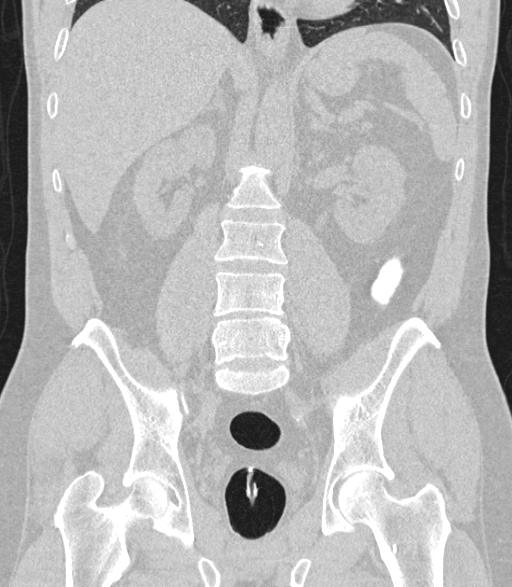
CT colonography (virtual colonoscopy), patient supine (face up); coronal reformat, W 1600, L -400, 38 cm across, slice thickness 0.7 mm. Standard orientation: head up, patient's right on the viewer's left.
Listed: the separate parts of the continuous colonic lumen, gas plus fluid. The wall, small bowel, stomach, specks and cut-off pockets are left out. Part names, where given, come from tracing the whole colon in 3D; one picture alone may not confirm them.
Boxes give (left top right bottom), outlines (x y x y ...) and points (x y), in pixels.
3 separate pieces of colon lumen.
Rectum, near the midline, at (226 469 284 538): 2.3 cm wide, gas-filled; some tagged residue lies along the wall. Rectosigmoid region, near the midline, at (230 413 279 448): 2.6 cm wide, gas only. Descending colon, on the patient's left, at outline (390 260 399 260 403 270 394 291 388 299 388 302 385 304 378 304 372 297 373 284 378 277 381 268): 1.6 cm wide, fluid-filled, almost no gas, tagged bright, near 660 HU.